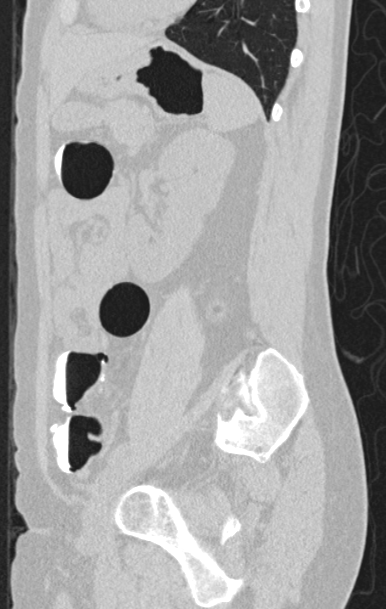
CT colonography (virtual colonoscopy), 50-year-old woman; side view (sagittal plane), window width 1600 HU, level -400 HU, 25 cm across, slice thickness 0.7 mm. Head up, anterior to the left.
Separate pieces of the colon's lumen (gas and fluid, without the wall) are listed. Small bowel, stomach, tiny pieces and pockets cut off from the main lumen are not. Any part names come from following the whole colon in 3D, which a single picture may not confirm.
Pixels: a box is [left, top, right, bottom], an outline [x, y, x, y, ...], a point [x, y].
The fluid lies against the anterior wall of the bowel, so the patient is prone (lying on the front).
The plane lies 4 cm left of the midline. The open lumen of the colon shows in 4 places.
Sigmoid colon at [52, 416, 100, 472]: 2.2 cm wide, fluid fills about 35%, contrast-tagged, about 990 HU, up to 13 mm deep, fluid at [52, 419, 71, 472]. Sigmoid colon at outline [64, 353, 103, 354, 107, 359, 106, 361, 102, 358, 98, 361, 97, 377, 74, 402, 74, 409, 70, 410, 63, 409, 64, 405, 55, 398, 53, 390, 57, 361]: 2.5 cm wide, fluid fills about 35%, tagged (880 HU), up to 13 mm deep, fluid at [53, 353, 71, 409]. Transverse colon at [55, 142, 112, 198]: 3.3 cm wide, 5% of it is fluid, contrast-tagged, about 950 HU, up to 7 mm deep, fluid at [55, 147, 65, 176]. Sigmoid colon at [100, 283, 148, 336]: 3.1 cm wide, gas-filled, no fluid.